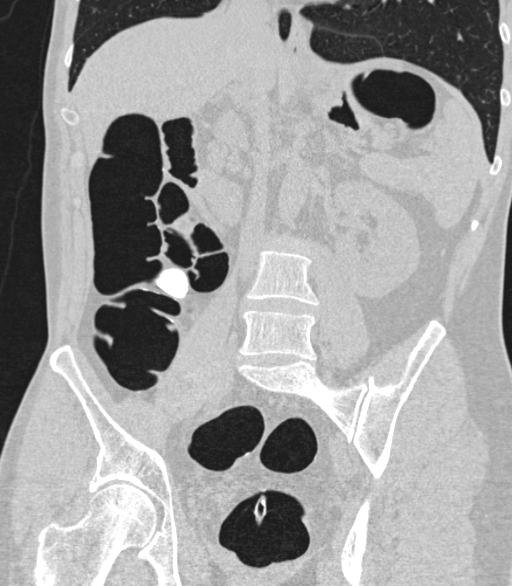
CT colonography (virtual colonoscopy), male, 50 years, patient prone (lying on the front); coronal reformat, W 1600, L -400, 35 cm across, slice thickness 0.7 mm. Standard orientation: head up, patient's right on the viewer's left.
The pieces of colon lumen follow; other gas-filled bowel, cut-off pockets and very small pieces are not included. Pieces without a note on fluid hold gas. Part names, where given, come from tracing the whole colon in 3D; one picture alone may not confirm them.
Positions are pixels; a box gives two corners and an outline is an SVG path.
Colon lumen: 7 pieces.
1. Transverse colon running into the hepatic flexure, on the patient's right: x1=89 y1=115 x2=161 y2=294; 3.9 cm wide.
2. Ascending colon, on the patient's right: x1=95 y1=290 x2=179 y2=390; 3.8 cm wide.
3. Ascending colon, on the patient's right: x1=157 y1=269 x2=187 y2=296; 1.7 cm wide; filled with fluid, contrast-tagged, about 1200 HU.
4. Sigmoid colon, on the patient's right: x1=189 y1=406 x2=263 y2=469; 3.2 cm wide.
5. Rectum, near the midline: x1=220 y1=491 x2=308 y2=566; 4.6 cm wide.
6. Upper rectum or lowest sigmoid colon, near the midline: x1=261 y1=419 x2=316 y2=472; 3.3 cm wide.
7. Splenic flexure, on the patient's left: x1=353 y1=70 x2=434 y2=128; 3.1 cm wide.